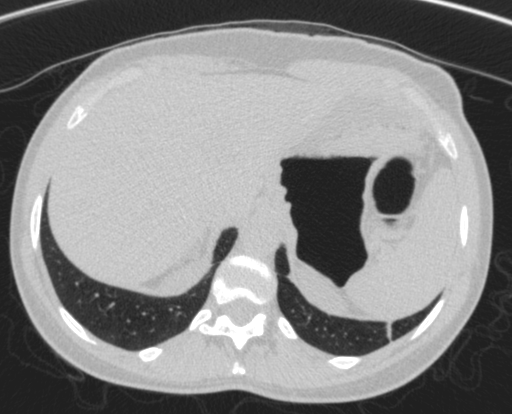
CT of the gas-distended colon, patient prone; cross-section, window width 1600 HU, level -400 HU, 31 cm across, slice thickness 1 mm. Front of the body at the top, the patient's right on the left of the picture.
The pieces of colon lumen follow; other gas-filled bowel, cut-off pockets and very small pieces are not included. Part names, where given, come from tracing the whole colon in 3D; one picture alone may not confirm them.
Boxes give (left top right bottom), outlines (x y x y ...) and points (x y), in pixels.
Level: about 14 cm above the top of the iliac crests. The open lumen of the colon shows in one place.
| Part | Side | Place | Width | Content |
| --- | --- | --- | --- | --- |
| left colic (splenic) flexure | on the patient's left | (374 159 413 213) | 2.3 cm | gas only |